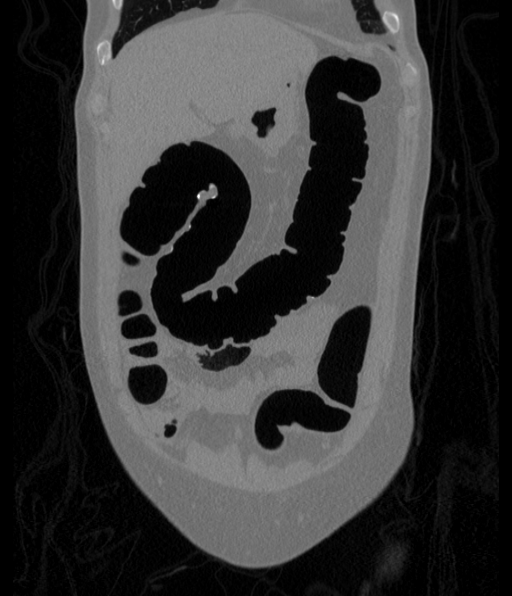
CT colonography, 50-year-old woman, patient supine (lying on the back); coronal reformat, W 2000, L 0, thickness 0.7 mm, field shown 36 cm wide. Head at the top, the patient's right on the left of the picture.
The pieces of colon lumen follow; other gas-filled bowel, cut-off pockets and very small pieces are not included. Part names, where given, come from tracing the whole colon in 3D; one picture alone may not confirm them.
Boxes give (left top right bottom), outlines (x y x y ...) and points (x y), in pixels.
6 separate pieces of colon lumen.
Cecum, on the patient's right, at (119 291 140 314): 1.4 cm wide, gas-filled, no fluid. Transverse colon running into the right colic (hepatic) flexure, across the midline, at outline (329 57 370 65 379 77 378 90 366 99 335 94 361 109 367 146 362 178 350 179 360 189 339 232 344 238 337 270 325 275 329 283 320 294 306 295 285 314 275 313 264 335 236 342 225 337 215 348 173 335 152 300 157 265 191 229 207 200 218 196 218 188 209 182 196 193 183 224 153 254 122 237 132 193 146 187 147 169 177 144 207 144 244 177 250 204 242 232 212 277 180 293 182 303 207 291 215 301 223 287 236 293 236 281 252 266 283 249 297 254 285 238 317 145 310 135 306 88 313 69): 3.9 cm wide, gas only. Cecum, on the patient's right, at (122 315 154 338): 1.5 cm wide, no fluid. Cecum, on the patient's right, at (130 342 156 356): 0.9 cm wide, gas only. Sigmoid colon, on the patient's left, at outline (284 390 312 392 325 405 348 413 349 418 342 428 336 430 308 428 295 420 289 424 277 423 275 426 282 439 278 445 266 447 256 433 257 415 265 400 276 391): 2.3 cm wide, filled with gas. Junction of the sigmoid and descending colon, on the patient's left, at outline (358 307 368 309 369 325 361 365 356 373 353 404 350 406 326 393 319 381 318 367 335 323): 2.8 cm wide, gas only.